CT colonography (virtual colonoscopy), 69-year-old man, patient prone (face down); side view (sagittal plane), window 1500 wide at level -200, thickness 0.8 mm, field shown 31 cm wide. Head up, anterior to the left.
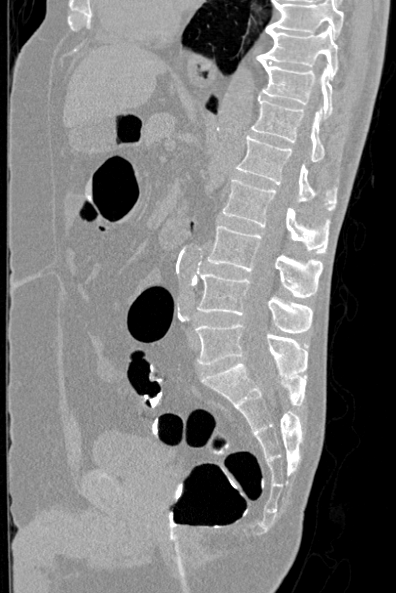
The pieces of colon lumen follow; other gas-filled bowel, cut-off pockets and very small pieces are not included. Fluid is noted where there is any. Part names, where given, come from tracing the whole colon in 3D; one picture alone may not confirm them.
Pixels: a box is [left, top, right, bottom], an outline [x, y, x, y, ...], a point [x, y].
The plane lies in the midline. 7 separate pieces of colon lumen.
Colonic loop at [86, 156, 138, 220]: 3.6 cm wide, 5% of it is fluid, about 190 HU, up to 6 mm deep, fluid at [86, 181, 93, 202]. Colonic loop at [128, 287, 173, 341]: 3.4 cm wide. Colonic loop at outline [136, 351, 141, 351, 143, 353, 141, 358, 144, 359, 148, 364, 148, 380, 150, 382, 155, 381, 159, 386, 159, 390, 154, 395, 147, 398, 145, 398, 144, 393, 138, 393, 128, 377, 128, 370, 132, 362, 131, 356]: 1.6 cm wide, gas, with bright residue at its wall. Colonic loop at [153, 414, 182, 445]: 2.1 cm wide, fluid fills about 15%, tagged (900 HU), up to 5 mm deep, fluid at [153, 419, 159, 436]. Rectum at [170, 464, 245, 524]: 4.0 cm wide, gas, with bright residue at its wall. Colonic loop at [186, 410, 214, 447]: 2.1 cm wide. Rectum at outline [240, 452, 247, 452, 252, 455, 260, 470, 260, 479, 263, 480, 263, 487, 260, 488, 261, 491, 255, 499, 248, 497, 240, 482, 225, 465, 225, 460, 229, 455]: 2.1 cm wide.